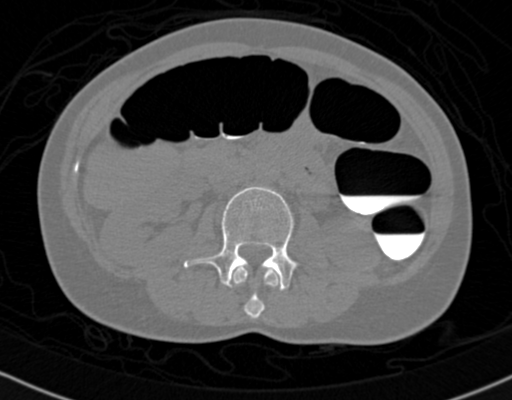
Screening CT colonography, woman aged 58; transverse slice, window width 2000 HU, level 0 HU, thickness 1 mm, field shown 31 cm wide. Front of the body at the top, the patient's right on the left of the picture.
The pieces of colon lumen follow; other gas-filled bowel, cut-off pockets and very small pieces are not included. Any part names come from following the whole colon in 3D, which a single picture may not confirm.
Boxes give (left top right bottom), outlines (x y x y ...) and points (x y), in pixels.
Position: supine (lying on the back), as the fluid layers on the back side.
The slice lies about 6 cm above the iliac crests. Colon lumen: 4 pieces.
1. Colonic loop, near the midline: (111 56 307 145); 4.1 cm wide; gas only.
2. Colonic loop, on the patient's left: (310 78 399 142); 3.3 cm wide; gas only.
3. Colonic loop, on the patient's left: (335 148 430 214); 3.8 cm wide; fluid fills about 20%, contrast-tagged, about 1260 HU, up to 13 mm deep, fluid at (341 193 418 214).
4. Colonic loop, on the patient's left: (372 207 423 259); 2.9 cm wide; about 50% fluid, contrast-tagged, about 1400 HU, up to 18 mm deep, fluid at (374 231 423 259).